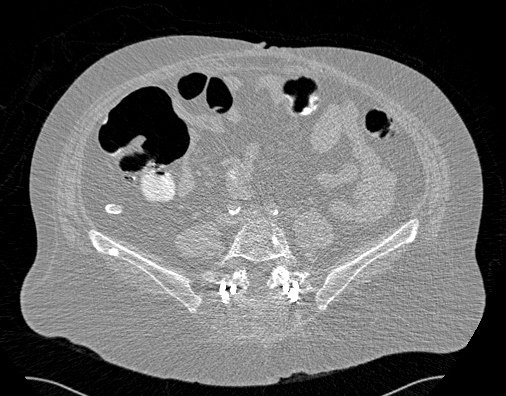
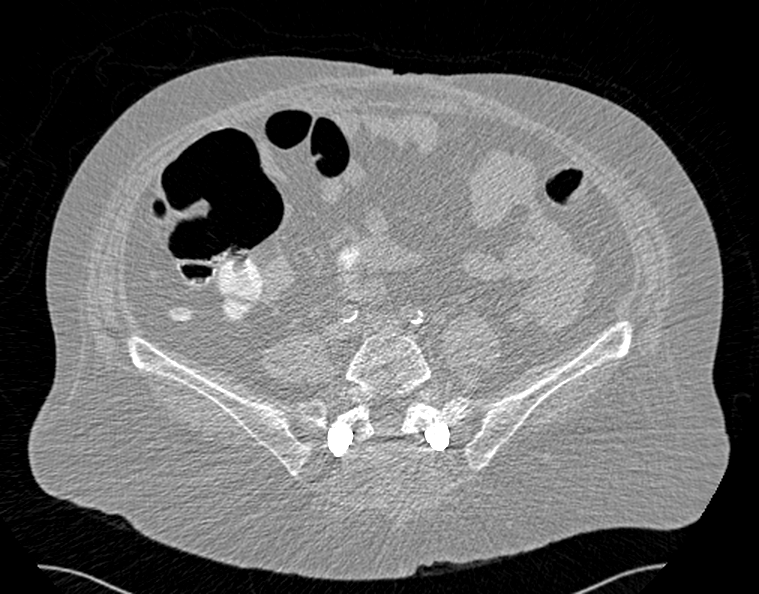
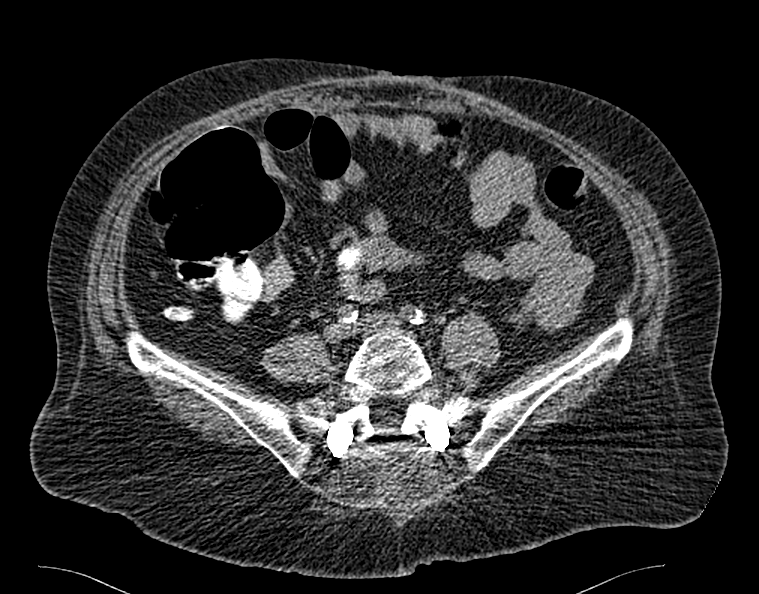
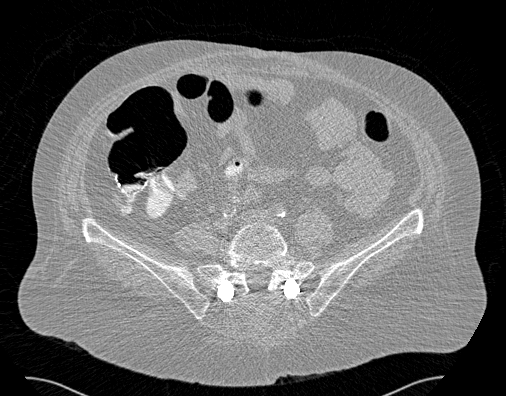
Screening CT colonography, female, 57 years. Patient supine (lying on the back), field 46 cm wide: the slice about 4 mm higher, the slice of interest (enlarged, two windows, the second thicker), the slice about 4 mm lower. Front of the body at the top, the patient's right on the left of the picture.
The slice lies about 2 cm below the top of the iliac crests.
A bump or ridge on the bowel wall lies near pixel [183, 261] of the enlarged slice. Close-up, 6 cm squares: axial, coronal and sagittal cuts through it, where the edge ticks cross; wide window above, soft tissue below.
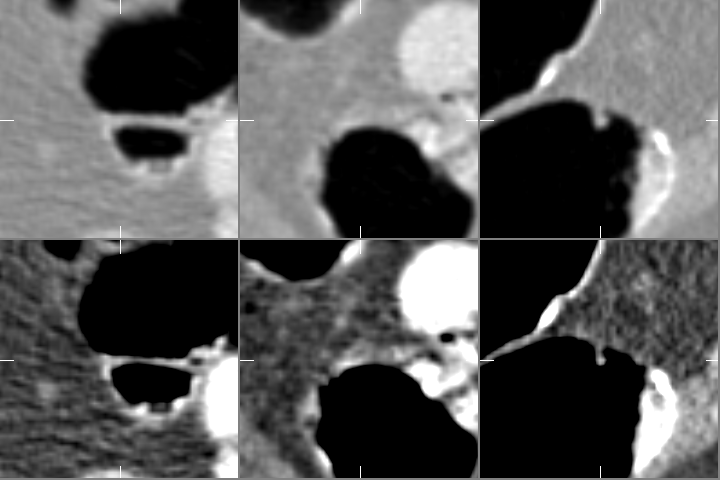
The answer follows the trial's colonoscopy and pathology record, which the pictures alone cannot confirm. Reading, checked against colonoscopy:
Probably not a polyp: none was recorded in this colon on CT or at same-day colonoscopy.